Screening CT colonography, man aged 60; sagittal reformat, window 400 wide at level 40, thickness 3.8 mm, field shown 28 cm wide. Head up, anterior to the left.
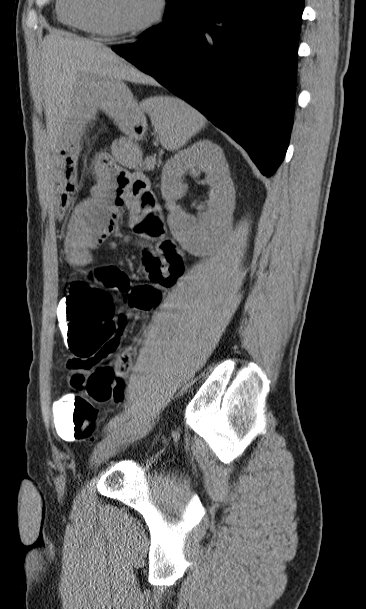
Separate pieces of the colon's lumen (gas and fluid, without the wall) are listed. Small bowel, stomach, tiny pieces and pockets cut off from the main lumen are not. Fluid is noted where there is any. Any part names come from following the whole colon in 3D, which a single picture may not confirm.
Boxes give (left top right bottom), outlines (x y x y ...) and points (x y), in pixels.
The fluid lies against the anterior wall of the bowel, so the patient is prone (face down).
The plane lies 5 cm left of the midline. Colon lumen: 2 pieces.
| Part | Place | Width | Content |
| --- | --- | --- | --- |
| loop of colon | (53 399 93 438) | 2.2 cm | fluid fills about 70%, tagged (1080 HU), up to 18 mm deep, fluid at (53 399 76 438) |
| loop of colon | (57 286 113 355) | 2.9 cm | fluid fills about 15%, tagged bright, near 1080 HU, fluid at (57 297 72 348) |